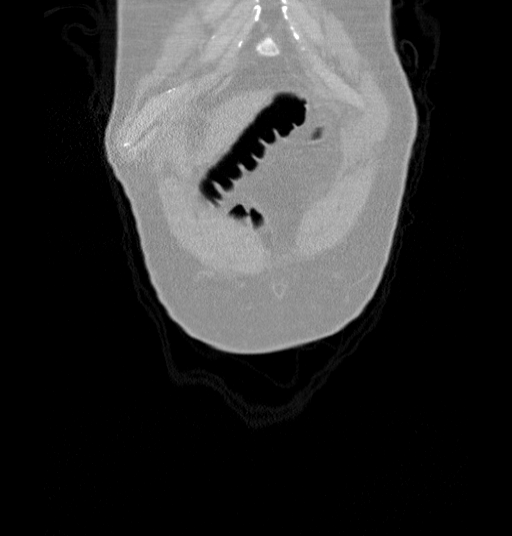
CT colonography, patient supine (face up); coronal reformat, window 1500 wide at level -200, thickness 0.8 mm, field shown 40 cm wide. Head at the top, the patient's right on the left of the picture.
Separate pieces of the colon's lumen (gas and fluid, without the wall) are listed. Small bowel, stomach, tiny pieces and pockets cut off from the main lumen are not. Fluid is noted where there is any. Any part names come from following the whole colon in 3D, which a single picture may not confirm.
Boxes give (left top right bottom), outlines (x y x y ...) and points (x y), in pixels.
One piece of colon lumen.
| Part | Side | Place | Width |
| --- | --- | --- | --- |
| transverse colon | across the midline | outline (282 95 304 101 302 122 292 122 292 128 284 135 273 127 272 141 259 136 257 140 263 147 261 156 250 153 255 165 248 169 238 161 236 166 239 174 227 178 231 182 230 186 225 188 212 179 210 182 219 197 207 195 203 183 210 170 232 152 235 143 257 117) | 2.2 cm |